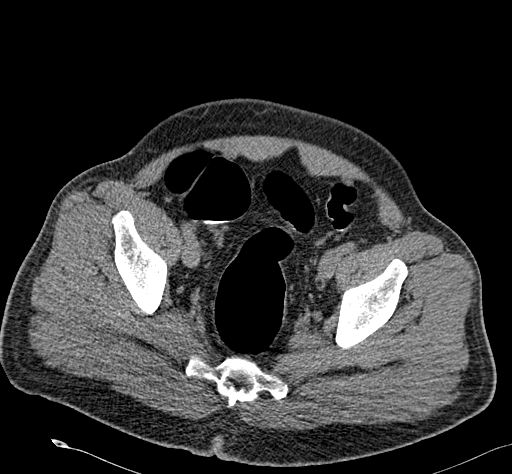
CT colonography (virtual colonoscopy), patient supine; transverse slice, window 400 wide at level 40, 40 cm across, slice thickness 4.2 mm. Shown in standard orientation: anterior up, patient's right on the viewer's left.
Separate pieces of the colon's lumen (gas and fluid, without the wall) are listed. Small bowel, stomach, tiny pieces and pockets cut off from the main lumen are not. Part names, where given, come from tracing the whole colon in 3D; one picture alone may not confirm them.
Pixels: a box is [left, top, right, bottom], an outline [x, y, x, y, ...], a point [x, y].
Level: about 10 cm below the top of the iliac crests. Colon lumen: 5 pieces.
1. Cecum near the ascending colon, on the patient's right: outline [193, 153, 202, 153, 209, 156, 209, 158, 184, 189, 179, 191, 172, 188, 167, 183, 167, 175, 173, 163, 180, 158]; 1.9 cm wide; gas only.
2. Cecum near the ascending colon, near the midline: [187, 158, 249, 224]; 4.1 cm wide; 5% of it is fluid, tagged (200 HU), up to 6 mm deep, fluid at [199, 217, 222, 224].
3. Rectum near the sigmoid colon, near the midline: [216, 229, 290, 349]; 5.1 cm wide; no fluid.
4. Sigmoid colon near the rectum, on the patient's left: outline [275, 177, 281, 177, 287, 180, 307, 201, 311, 213, 311, 219, 307, 227, 299, 228, 287, 219, 283, 215, 283, 211, 275, 204, 270, 194, 269, 186, 270, 180]; 2.1 cm wide; gas only.
5. Sigmoid colon, on the patient's left: outline [335, 188, 341, 188, 345, 192, 347, 189, 353, 193, 353, 197, 350, 201, 342, 202, 340, 204, 344, 214, 348, 215, 349, 217, 349, 220, 342, 227, 336, 227, 334, 222, 338, 218, 331, 216, 329, 214, 330, 210, 328, 204, 335, 196, 335, 193, 333, 191]; 0.9 cm wide; filled with gas.